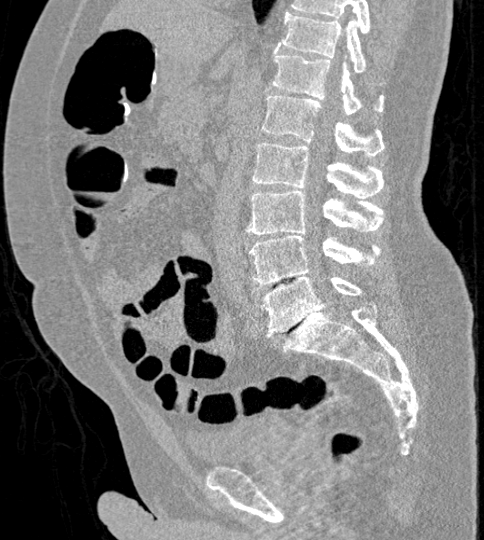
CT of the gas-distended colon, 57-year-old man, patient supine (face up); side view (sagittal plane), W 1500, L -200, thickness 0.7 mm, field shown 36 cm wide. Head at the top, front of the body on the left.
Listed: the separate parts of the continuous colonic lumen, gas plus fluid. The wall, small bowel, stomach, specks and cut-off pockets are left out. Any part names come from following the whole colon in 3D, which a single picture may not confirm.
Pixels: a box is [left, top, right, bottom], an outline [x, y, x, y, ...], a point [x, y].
The plane lies in the midline. The open lumen of the colon shows in 7 places.
1. Colonic loop: [63, 29, 154, 133]; 4.1 cm wide; a little fluid, tagged (860 HU), up to 6 mm deep, fluid at [122, 102, 129, 120].
2. Colonic loop: [66, 147, 127, 191]; 3.1 cm wide; a little fluid, tagged bright, near 600 HU, up to 5 mm deep, fluid at [121, 164, 127, 178].
3. Colonic loop: [76, 196, 101, 207]; 0.6 cm wide; no fluid.
4. Colonic loop: [155, 374, 176, 409]; 1.4 cm wide; gas only.
5. Colonic loop: [188, 390, 196, 411]; 0.4 cm wide; gas-filled, no fluid.
6. Colonic loop: [199, 393, 235, 423]; 2.1 cm wide; gas only.
7. Colonic loop: outline [309, 376, 317, 376, 324, 383, 324, 392, 320, 400, 310, 404, 309, 408, 304, 409, 299, 402, 291, 404, 289, 408, 279, 408, 277, 405, 269, 404, 258, 412, 248, 415, 245, 413, 242, 392, 247, 388, 256, 388, 262, 392, 267, 389, 267, 383, 272, 379, 284, 377, 301, 384]; 2.2 cm wide; filled with gas.